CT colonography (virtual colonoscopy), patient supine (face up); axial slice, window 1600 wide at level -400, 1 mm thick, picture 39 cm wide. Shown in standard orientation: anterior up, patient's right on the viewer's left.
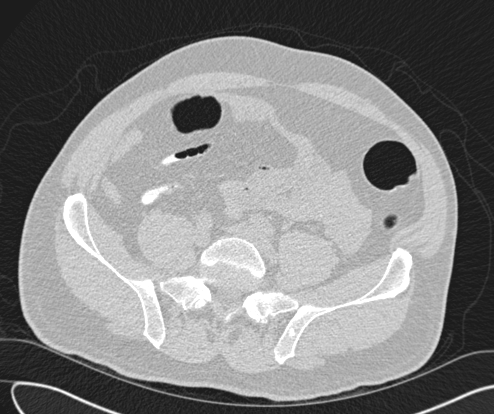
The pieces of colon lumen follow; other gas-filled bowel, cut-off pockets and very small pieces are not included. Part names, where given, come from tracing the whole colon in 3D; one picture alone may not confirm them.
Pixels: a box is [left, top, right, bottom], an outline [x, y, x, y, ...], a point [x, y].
Height: about 4 cm below the top of the iliac crests. Colon lumen: 2 pieces.
1. Cecum, on the patient's right: [173, 96, 220, 132]; 2.4 cm wide; gas only.
2. Sigmoid colon, on the patient's left: [364, 141, 415, 189]; 3.5 cm wide; no fluid.